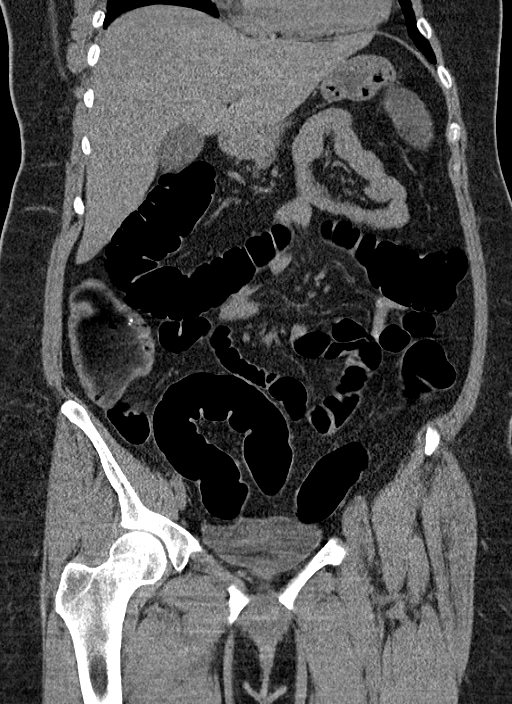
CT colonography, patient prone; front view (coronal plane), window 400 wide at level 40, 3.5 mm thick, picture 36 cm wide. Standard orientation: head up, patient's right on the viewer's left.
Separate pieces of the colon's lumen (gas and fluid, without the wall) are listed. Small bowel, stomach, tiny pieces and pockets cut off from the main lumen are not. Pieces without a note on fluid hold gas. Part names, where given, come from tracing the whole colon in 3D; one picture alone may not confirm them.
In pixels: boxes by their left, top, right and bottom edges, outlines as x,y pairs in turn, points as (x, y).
Colon lumen: 10 pieces.
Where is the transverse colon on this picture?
On the patient's right, outline (198,163,213,173,207,205,187,233,175,235,176,248,159,258,141,254,155,265,126,284,161,268,174,268,188,281,198,268,212,268,218,258,224,262,235,248,245,252,252,271,220,302,195,315,158,316,129,302,107,250,120,247,112,239,131,214,148,221,139,208,145,201,157,206,148,197,157,187,171,190,160,181,163,176), 3.1 cm wide; near the midline, outline (266,233,269,235,272,251,264,262,258,263,255,261,246,245,247,242,251,239,257,238,262,240,264,234), 1.4 cm wide; on the patient's left, (l=273, t=229, r=284, b=245), 0.7 cm wide; on the patient's left, outline (340,224,349,225,349,233,352,233,354,231,357,233,357,237,351,245,348,245,343,239,341,240,337,238,336,230), 0.9 cm wide; on the patient's left, outline (366,237,374,239,370,257,382,242,387,242,413,252,420,260,440,254,441,262,450,268,450,252,460,251,465,269,452,285,450,303,443,308,428,309,426,304,415,308,412,300,406,305,386,295,382,285,372,281,368,267,358,256), 3.4 cm wide; splenic flexure running into the transverse colon, on the patient's left, outline (395,90,411,94,422,103,427,111,431,119,432,129,431,137,424,145,412,145,409,140,405,139,396,126,394,116,386,112,384,99,387,94), 2.4 cm wide, fluid-filled, almost no gas, untagged (20 HU).
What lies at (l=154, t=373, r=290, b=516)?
Sigmoid colon, 3.0 cm wide, a trace of fluid.
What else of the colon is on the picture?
Cecum, on the patient's right, (l=69, t=287, r=154, b=396), 5.2 cm wide, part gas, part fluid.
Sigmoid colon, on the patient's left, outline (347,447,359,448,365,455,364,464,359,467,356,478,348,484,342,497,328,514,317,519,303,519,298,502,303,484,324,457), 2.8 cm wide.
Sigmoid colon, on the patient's left, outline (424,341,435,343,442,351,444,360,451,366,454,374,449,385,440,386,405,364,405,357,408,351), 2.3 cm wide.